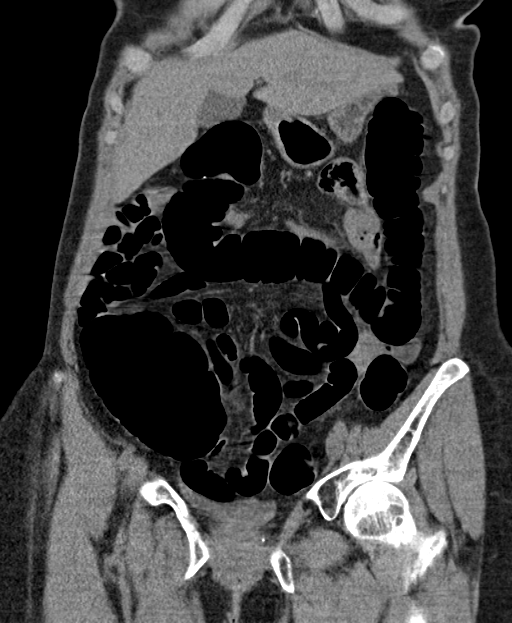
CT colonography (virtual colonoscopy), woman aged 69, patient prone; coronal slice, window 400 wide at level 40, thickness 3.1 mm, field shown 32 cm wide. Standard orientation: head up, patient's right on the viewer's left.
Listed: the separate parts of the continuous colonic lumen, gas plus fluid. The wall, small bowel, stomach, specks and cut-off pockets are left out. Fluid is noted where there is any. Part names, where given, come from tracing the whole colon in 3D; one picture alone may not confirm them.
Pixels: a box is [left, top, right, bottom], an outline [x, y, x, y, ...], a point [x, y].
The open lumen of the colon shows in 10 places.
Cecum, on the patient's right, at [82, 312, 224, 458]: 6.0 cm wide. Transverse colon, across the midline, at outline [218, 182, 238, 185, 240, 195, 230, 201, 209, 197, 226, 205, 220, 219, 208, 221, 212, 229, 218, 228, 220, 232, 211, 239, 212, 248, 228, 237, 237, 237, 241, 252, 249, 234, 289, 234, 297, 241, 298, 257, 304, 241, 321, 244, 325, 255, 332, 253, 334, 260, 325, 277, 299, 277, 296, 268, 289, 277, 278, 280, 248, 279, 243, 275, 208, 279, 185, 269, 168, 245, 165, 212, 173, 198, 184, 194, 189, 185]: 3.0 cm wide. Transverse colon, on the patient's right, at [183, 123, 260, 182]: 3.0 cm wide. Sigmoid colon, near the midline, at outline [293, 446, 298, 446, 303, 450, 303, 453, 295, 454, 293, 460, 310, 473, 311, 479, 308, 484, 302, 485, 292, 492, 281, 492, 272, 484, 271, 472, 277, 459, 282, 456, 285, 450]: 2.0 cm wide. Transverse colon, on the patient's left, at [332, 258, 361, 291]: 1.5 cm wide. Transverse colon, on the patient's left, at [352, 276, 373, 305]: 0.8 cm wide. Transverse colon, on the patient's left, at outline [379, 288, 381, 288, 383, 292, 382, 301, 375, 314, 371, 317, 370, 320, 368, 320, 365, 318, 362, 312, 362, 308, 368, 299]: 0.9 cm wide. Sigmoid-descending junction, on the patient's left, at [362, 356, 404, 408]: 2.1 cm wide. Splenic flexure running into the transverse colon, on the patient's left, at [366, 99, 421, 264]: 3.0 cm wide. Transverse colon, on the patient's left, at outline [393, 267, 405, 267, 416, 271, 417, 274, 415, 298, 418, 303, 418, 323, 411, 337, 400, 343, 384, 341, 374, 329, 376, 322, 384, 318, 389, 308, 399, 305, 391, 297, 391, 290, 403, 296, 409, 295, 405, 289, 391, 286, 389, 283]: 2.1 cm wide.